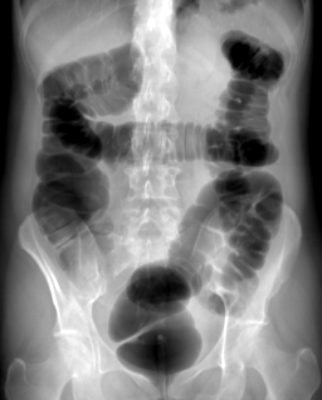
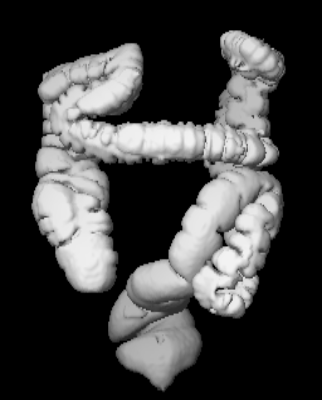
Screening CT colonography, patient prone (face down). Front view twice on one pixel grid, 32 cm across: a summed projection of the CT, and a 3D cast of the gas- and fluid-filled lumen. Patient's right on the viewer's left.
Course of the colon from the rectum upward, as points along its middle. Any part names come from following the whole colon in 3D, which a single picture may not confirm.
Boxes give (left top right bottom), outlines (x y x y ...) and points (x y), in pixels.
Rectum: (156 381) to (143 355) to (161 335) to (147 322).
Rectosigmoid region: (147 322) to (142 302) to (161 288).
Sigmoid colon: (161 288) to (158 281) to (191 274) to (195 239) to (215 209) to (240 187) to (267 196) to (270 204) to (255 218) to (249 255) to (227 278) to (211 296) to (231 303) to (239 276) to (256 255).
Sigmoid-descending junction: (256 255) to (248 234) to (234 207) to (236 187).
Descending colon: (236 187) to (226 151) to (233 116) to (246 82) to (248 57) to (239 53).
Left colic (splenic) flexure: (239 53) to (246 50) to (270 65) to (269 69).
Transverse colon: (269 69) to (252 97) to (252 135) to (261 156) to (238 148) to (202 142) to (162 142) to (123 143) to (85 136) to (76 107) to (110 97) to (129 70) to (101 69).
Right colic (hepatic) flexure: (101 69) to (65 80) to (56 94).
Ascending colon: (56 94) to (67 129) to (69 166) to (75 191).
Upper cecum or lowest ascending colon: (75 191) to (68 210).
Cecum: (68 210) to (85 239) to (89 247).
The colon measures 186 cm along its middle. It holds 1,940 mL of gas and 150 mL of fluid. Most fluid lies in the cecum (70 mL). The lumen is widest in the rectum (4.4 cm). Above the top of the iliac crests, the splenic flexure rises 14 cm and the hepatic flexure 11 cm.